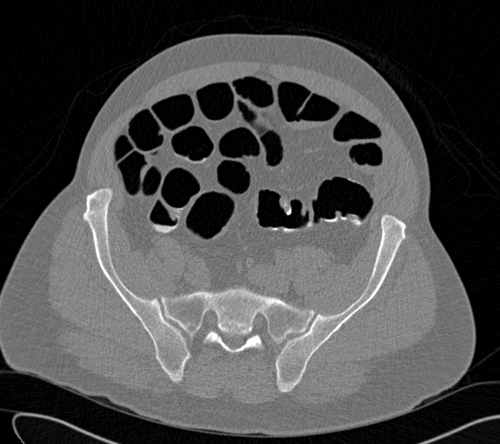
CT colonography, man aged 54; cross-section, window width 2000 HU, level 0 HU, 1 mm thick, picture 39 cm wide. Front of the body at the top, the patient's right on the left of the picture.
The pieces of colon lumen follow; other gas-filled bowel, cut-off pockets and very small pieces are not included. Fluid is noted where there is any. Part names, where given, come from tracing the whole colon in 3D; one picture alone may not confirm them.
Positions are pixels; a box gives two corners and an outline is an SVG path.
Position: supine (lying on the back), as the fluid layers on the back side.
Height: about 5 cm below the top of the iliac crests. 6 separate pieces of colon lumen.
| Part | Side | Place | Width | Content |
| --- | --- | --- | --- | --- |
| cecum | on the patient's right | outline M121 136H124L132 147L117 159L115 153V145Z | 1.1 cm | gas |
| cecum | on the patient's right | outline M134 151L143 156V160L145 163L139 169L138 188L136 192L132 194L126 188L123 174L118 164Z | 1.6 cm | gas |
| cecum | on the patient's right | x1=143 y1=167 x2=160 y2=194 | 1.2 cm | gas |
| sigmoid colon | on the patient's right | x1=187 y1=192 x2=233 y2=237 | 2.8 cm | gas |
| sigmoid colon | near the midline | outline M261 190L272 191L279 196V207L286 216L292 213L291 201H299L301 204L300 215L303 218L307 212V220L297 226L293 231L273 230L261 225L257 214L259 209V193Z | 1.9 cm | 5% of it is fluid, tagged (550 HU), up to 5 mm deep, fluid at x1=272 y1=226 x2=292 y2=231 |
| sigmoid colon near the descending colon | on the patient's left | x1=313 y1=177 x2=372 y2=224 | 3.2 cm | fluid fills about 10%, tagged (470 HU), fluid at x1=328 y1=213 x2=360 y2=224 |